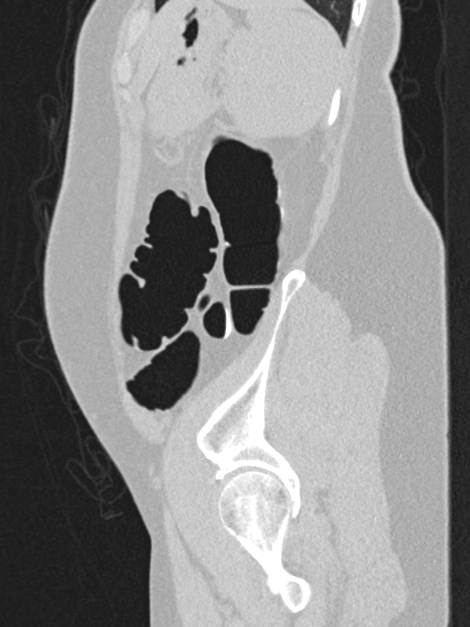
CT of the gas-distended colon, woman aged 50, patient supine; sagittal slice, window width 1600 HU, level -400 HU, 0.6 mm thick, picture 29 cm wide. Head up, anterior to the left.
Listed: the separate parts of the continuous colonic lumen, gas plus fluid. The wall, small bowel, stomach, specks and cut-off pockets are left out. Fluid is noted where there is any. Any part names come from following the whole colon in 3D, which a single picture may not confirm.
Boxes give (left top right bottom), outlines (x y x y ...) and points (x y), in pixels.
The plane lies 10 cm left of the midline. 5 separate pieces of colon lumen.
1. Colonic loop: outline (166 190 187 203 193 218 200 213 200 207 208 211 217 244 208 249 215 258 211 268 202 274 203 287 191 307 183 308 184 324 170 337 162 335 157 347 144 350 135 335 130 336 131 344 124 337 120 283 125 275 130 275 139 288 145 286 146 280 133 271 131 263 138 261 135 253 139 246 153 248 145 240 150 236 150 212 156 198); 3.6 cm wide.
2. Colonic loop: outline (187 331 196 336 199 344 197 367 190 385 169 407 148 408 139 403 127 383 134 381 136 375 150 365 155 356); 2.7 cm wide.
3. Colonic loop: (204 302 224 337); 1.3 cm wide; gas-filled; some tagged residue lies along the wall.
4. Colonic loop: (205 139 283 284); 4.1 cm wide; under 5% fluid, up to 3 mm deep, fluid at (279 206 283 219).
5. Colonic loop: (231 288 268 333); 1.8 cm wide.